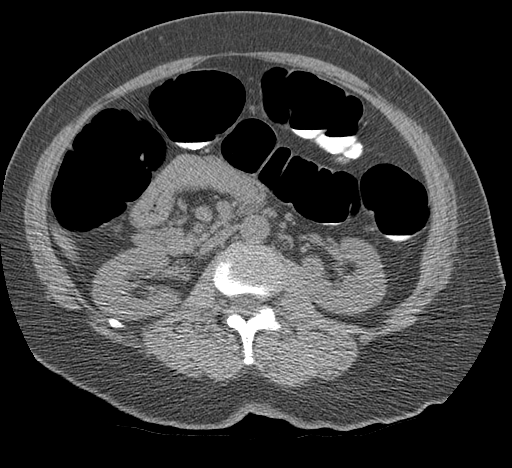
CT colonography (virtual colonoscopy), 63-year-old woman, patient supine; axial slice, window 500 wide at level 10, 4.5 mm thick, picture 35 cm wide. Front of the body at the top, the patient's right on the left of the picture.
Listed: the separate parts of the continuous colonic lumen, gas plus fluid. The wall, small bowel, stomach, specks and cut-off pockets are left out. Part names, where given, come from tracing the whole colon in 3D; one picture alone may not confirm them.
In pixels: boxes by their left, top, right and bottom edges, outlines as x,y pairs in turn, points as (x, y).
Height: about 7 cm above the iliac crests. The open lumen of the colon shows in 7 places.
| Part | Side | Place | Width | Content |
| --- | --- | --- | --- | --- |
| colon | on the patient's right | outline (108,110,117,111,121,117,126,112,152,130,161,142,162,156,153,167,142,149,137,160,149,172,146,186,131,200,119,195,117,201,124,206,116,215,88,228,77,228,55,212,53,190,66,155,76,152,76,137,88,125,99,131,94,119) | 4.5 cm | gas-filled, no fluid |
| colon | on the patient's right | (l=151, t=71, r=244, b=141) | 4.3 cm | gas, with bright residue at its wall |
| colon | near the midline | outline (253,119,260,121,271,130,273,144,258,166,254,170,248,171,233,164,237,156,234,148,229,146,224,153,222,145,239,124) | 2.8 cm | filled with gas |
| colon | near the midline | outline (279,149,287,149,289,153,276,175,273,184,268,185,261,179,260,174) | 1.1 cm | filled with gas |
| colon | on the patient's left | (l=263, t=69, r=361, b=135) | 3.2 cm | gas, with bright residue at its wall |
| colon | on the patient's left | outline (294,157,312,163,317,174,323,169,332,176,345,173,353,179,356,193,347,203,346,215,342,220,313,219,299,211,292,201,284,200,277,194,276,188) | 3.2 cm | filled with gas |
| colon | on the patient's left | (l=362, t=165, r=426, b=233) | 3.5 cm | gas, with bright residue at its wall |